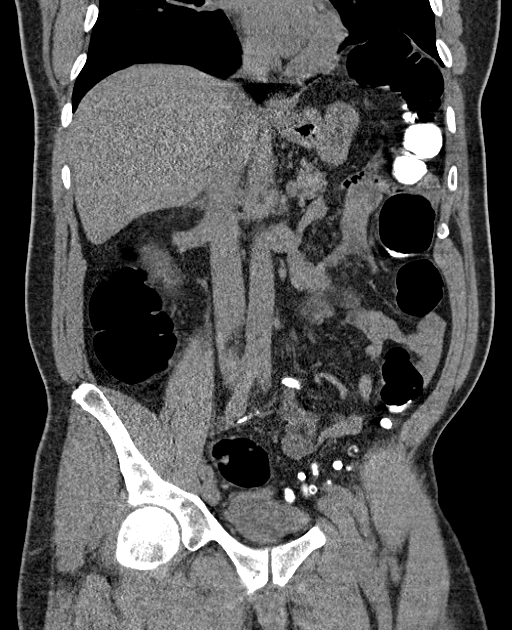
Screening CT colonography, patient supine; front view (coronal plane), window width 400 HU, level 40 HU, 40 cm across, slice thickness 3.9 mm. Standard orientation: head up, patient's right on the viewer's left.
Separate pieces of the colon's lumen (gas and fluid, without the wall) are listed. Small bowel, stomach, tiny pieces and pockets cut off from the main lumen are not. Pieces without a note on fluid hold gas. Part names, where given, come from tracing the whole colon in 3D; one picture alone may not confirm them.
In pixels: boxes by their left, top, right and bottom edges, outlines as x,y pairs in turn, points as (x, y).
The open lumen of the colon shows in 10 places.
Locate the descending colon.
On the patient's left, (l=380, t=196, r=433, b=251), 3.6 cm wide; on the patient's left, (l=398, t=261, r=441, b=311), 3.2 cm wide.
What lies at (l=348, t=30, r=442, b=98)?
Left colic (splenic) flexure, 3.1 cm wide.
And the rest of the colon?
Ascending colon, on the patient's right, (l=91, t=271, r=174, b=381), 4.5 cm wide.
Upper rectum or lowest sigmoid colon, near the midline, outline (242,439,247,440,249,443,244,446,249,454,256,455,259,449,266,456,266,477,260,483,244,486,236,483,223,473,223,470,227,472,229,469,233,451,228,448,216,453,214,451,215,447,221,443,232,443), 2.5 cm wide.
Junction of the sigmoid and descending colon, on the patient's left, (l=382, t=363, r=421, b=404), 2.1 cm wide.
Junction of the sigmoid and descending colon, on the patient's left, (l=389, t=350, r=405, b=357), 0.6 cm wide.
Transverse colon, on the patient's left, (l=395, t=157, r=424, b=183), 1.9 cm wide, filled with fluid, tagged (1820 HU).
Transverse colon near the left colic (splenic) flexure, on the patient's left, (l=406, t=124, r=441, b=157), 2.6 cm wide, filled with fluid, tagged bright, near 1500 HU.
Left colic (splenic) flexure running into the transverse colon, on the patient's left, (l=410, t=100, r=437, b=110), 0.6 cm wide.